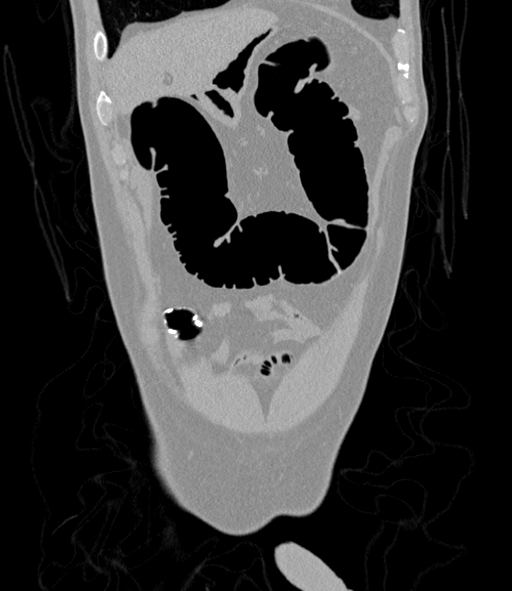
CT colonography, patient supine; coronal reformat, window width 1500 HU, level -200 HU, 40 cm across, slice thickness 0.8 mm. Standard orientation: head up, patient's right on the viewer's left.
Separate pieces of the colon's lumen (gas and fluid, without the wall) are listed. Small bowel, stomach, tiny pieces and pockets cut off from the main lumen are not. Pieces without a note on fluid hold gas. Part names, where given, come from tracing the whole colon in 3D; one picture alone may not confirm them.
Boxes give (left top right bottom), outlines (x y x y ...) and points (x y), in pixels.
4 separate pieces of colon lumen.
| Part | Side | Place | Width | Content |
| --- | --- | --- | --- | --- |
| transverse colon running into the right colic (hepatic) flexure | across the midline | outline (163 97 190 104 222 151 223 196 236 218 212 246 229 244 232 231 237 226 242 233 240 222 249 216 295 214 323 233 336 270 329 278 291 282 278 264 278 277 266 284 253 276 251 287 220 287 186 268 174 244 177 231 171 233 172 224 161 217 161 199 170 196 161 194 167 187 160 186 157 174 168 164 155 170 157 152 149 146 146 168 132 143 134 110 145 102 153 109) | 4.7 cm | gas |
| cecum | on the patient's right | outline (182 309 192 313 190 319 192 323 191 324 199 330 198 333 193 337 187 339 182 339 180 337 179 329 169 327 166 317 166 313 171 313 174 310) | 1.5 cm | gas-filled; some tagged residue lies along the wall |
| transverse colon | on the patient's left | outline (312 39 323 45 327 65 316 70 315 61 292 91 297 94 314 79 325 83 333 93 330 98 337 97 347 108 341 119 349 119 355 129 356 139 352 142 361 155 367 185 364 226 342 217 328 220 317 211 289 149 288 137 294 130 279 129 271 119 272 110 264 116 256 108 259 66 276 67 280 64 266 58 270 54 288 43) | 5.0 cm | gas |
| transverse colon | on the patient's left | outline (329 224 346 228 362 229 365 231 364 240 357 254 344 268 340 266 332 253 332 250 335 252 338 252 339 250 330 242 327 228) | 2.1 cm | gas |